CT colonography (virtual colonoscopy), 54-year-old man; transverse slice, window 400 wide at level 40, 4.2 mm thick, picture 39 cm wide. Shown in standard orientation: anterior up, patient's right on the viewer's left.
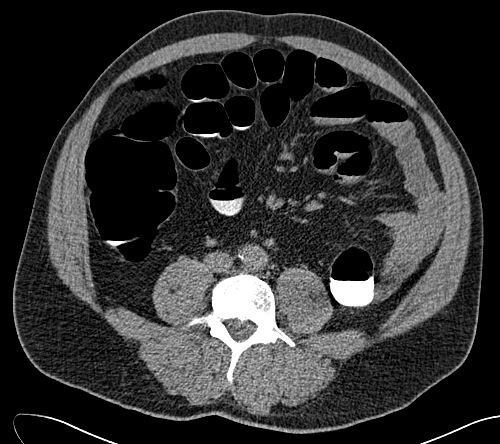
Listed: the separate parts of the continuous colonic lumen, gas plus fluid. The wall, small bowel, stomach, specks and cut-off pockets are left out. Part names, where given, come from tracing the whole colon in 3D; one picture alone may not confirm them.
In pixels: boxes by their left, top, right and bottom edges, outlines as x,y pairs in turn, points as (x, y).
The fluid lies against the back wall of the bowel, so the patient is supine (lying on the back).
The slice lies about 1 cm above the top of the iliac crests. Colon lumen: 4 pieces.
1. Cecum near the ascending colon, on the patient's right: (l=86, t=138, r=175, b=244); 5.2 cm wide; under 5% fluid, contrast-tagged, about 740 HU, up to 5 mm deep, fluid at (l=107, t=239, r=120, b=244).
2. Upper cecum or lowest ascending colon, on the patient's right: outline (153,233,154,234,147,242,145,251,142,255,133,258,127,255,122,250,122,246,145,239); 1.2 cm wide; filled with gas.
3. Transverse colon, on the patient's right: (l=125, t=110, r=170, b=138); 2.1 cm wide; gas only.
4. Descending colon near the sigmoid colon, on the patient's left: (l=331, t=251, r=370, b=304); 2.9 cm wide; about 50% fluid, tagged bright, near 1140 HU, up to 21 mm deep, fluid at (l=331, t=278, r=369, b=304).